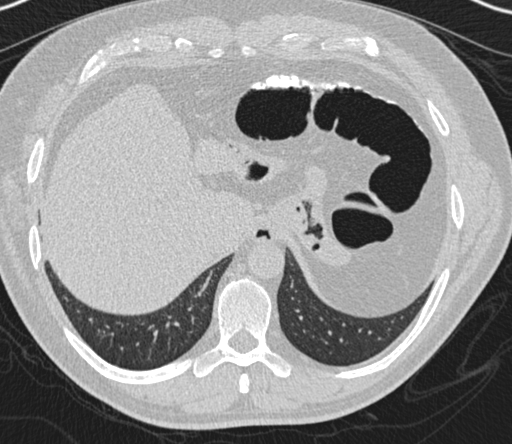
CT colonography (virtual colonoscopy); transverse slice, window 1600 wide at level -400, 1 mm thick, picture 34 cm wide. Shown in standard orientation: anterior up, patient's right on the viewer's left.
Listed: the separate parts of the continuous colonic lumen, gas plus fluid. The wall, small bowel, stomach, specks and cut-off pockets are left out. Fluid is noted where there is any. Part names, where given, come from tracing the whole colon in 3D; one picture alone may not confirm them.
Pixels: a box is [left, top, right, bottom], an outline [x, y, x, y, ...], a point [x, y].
Position: prone (face down), as the fluid layers on the anterior side.
Height: about 23 cm above the iliac crests. The open lumen of the colon shows in 4 places.
Transverse colon, near the midline, at [236, 76, 310, 139]: 3.9 cm wide, fluid fills about 15%, contrast-tagged, about 620 HU, up to 10 mm deep, fluid at [250, 76, 310, 90]. Left colic (splenic) flexure running into the transverse colon, on the patient's left, at outline [336, 83, 358, 87, 359, 92, 397, 106, 427, 140, 429, 171, 416, 199, 402, 211, 391, 209, 370, 188, 372, 174, 391, 156, 361, 144, 356, 136, 349, 139, 336, 132, 338, 116, 330, 129, 316, 123, 314, 111, 325, 93, 323, 84]: 3.3 cm wide, under 5% fluid, contrast-tagged, about 330 HU, up to 7 mm deep, fluid at [323, 83, 355, 92]. Left colic (splenic) flexure, on the patient's left, at [332, 209, 392, 247]: 2.5 cm wide. Left colic (splenic) flexure, on the patient's left, at [346, 193, 374, 204]: 0.5 cm wide.